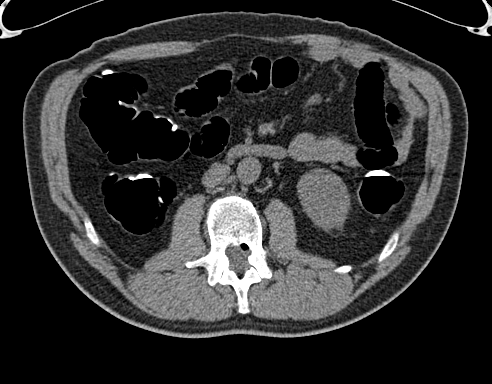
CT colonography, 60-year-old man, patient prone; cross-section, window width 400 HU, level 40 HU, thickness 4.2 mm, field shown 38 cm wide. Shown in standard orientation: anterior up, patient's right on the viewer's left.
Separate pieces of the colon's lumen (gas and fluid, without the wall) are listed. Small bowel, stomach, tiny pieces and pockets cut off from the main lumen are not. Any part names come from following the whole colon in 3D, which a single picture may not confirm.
In pixels: boxes by their left, top, right and bottom edges, outlines as x,y pairs in turn, points as (x, y).
Level: about 7 cm above the iliac crests. The open lumen of the colon shows in 5 places.
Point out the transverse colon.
On the patient's right, outline (108,75,120,76,136,95,128,92,131,101,116,100,124,110,133,110,124,126,145,112,154,120,166,120,170,124,169,139,178,132,187,137,186,147,179,155,171,159,159,154,147,157,140,156,137,150,134,159,123,162,110,159,110,149,104,150,81,115,82,100,89,98,85,87,90,79,103,80), 2.8 cm wide, gas-filled; some tagged residue lies along the wall; on the patient's right, (l=129, t=77, r=144, b=89), 0.7 cm wide, no fluid.
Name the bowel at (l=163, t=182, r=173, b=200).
Ascending colon, 0.7 cm wide, gas-filled, no fluid.
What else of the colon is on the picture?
Ascending colon, on the patient's right, (l=106, t=174, r=158, b=232), 3.4 cm wide, fluid fills about 5%, contrast-tagged, about 620 HU, up to 7 mm deep, fluid at (l=128, t=174, r=150, b=182).
Descending colon, on the patient's left, (l=361, t=170, r=396, b=212), 2.5 cm wide, fluid fills about 10%, contrast-tagged, about 1070 HU, up to 5 mm deep, fluid at (l=369, t=170, r=387, b=176).